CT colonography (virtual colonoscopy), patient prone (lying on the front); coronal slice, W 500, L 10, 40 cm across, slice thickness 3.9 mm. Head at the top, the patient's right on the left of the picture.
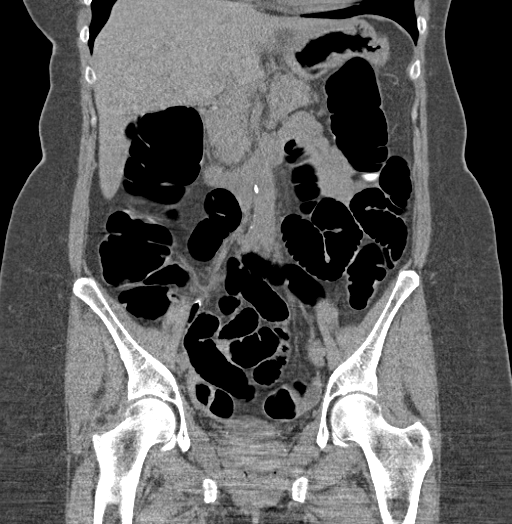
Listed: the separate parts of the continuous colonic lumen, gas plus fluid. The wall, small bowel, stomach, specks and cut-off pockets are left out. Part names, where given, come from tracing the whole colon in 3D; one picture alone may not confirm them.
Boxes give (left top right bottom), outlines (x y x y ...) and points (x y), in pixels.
The open lumen of the colon shows in 6 places.
1. Cecum-ascending junction, on the patient's right: outline (117 212 125 214 132 221 161 226 169 235 169 242 144 238 146 244 168 251 159 251 157 255 162 262 139 279 125 275 109 281 104 275 101 247 110 242 110 236 120 237 124 234 122 230 108 228 110 217); 3.2 cm wide; gas only.
2. Cecum, on the patient's right: (121 288 167 317); 2.3 cm wide; gas-filled, no fluid.
3. Transverse colon running into the right colic (hepatic) flexure, on the patient's right: (126 107 201 201); 4.0 cm wide; gas only.
4. Sigmoid colon, near the midline: outline (283 390 287 393 291 401 291 409 286 414 287 416 273 417 266 410 265 404 268 399 274 405 276 403 278 395); 1.3 cm wide; gas-filled, no fluid.
5. Descending colon running into the splenic flexure, on the patient's left: (327 59 386 171); 3.8 cm wide; gas only.
6. Sigmoid-descending junction, on the patient's left: outline (372 246 375 247 380 257 380 261 375 261 373 265 376 268 383 269 384 274 381 278 372 278 370 283 371 292 364 298 364 306 357 308 350 303 353 298 350 287 354 285 354 280 350 278 352 274 348 270 357 261 361 252); 1.8 cm wide; gas only.